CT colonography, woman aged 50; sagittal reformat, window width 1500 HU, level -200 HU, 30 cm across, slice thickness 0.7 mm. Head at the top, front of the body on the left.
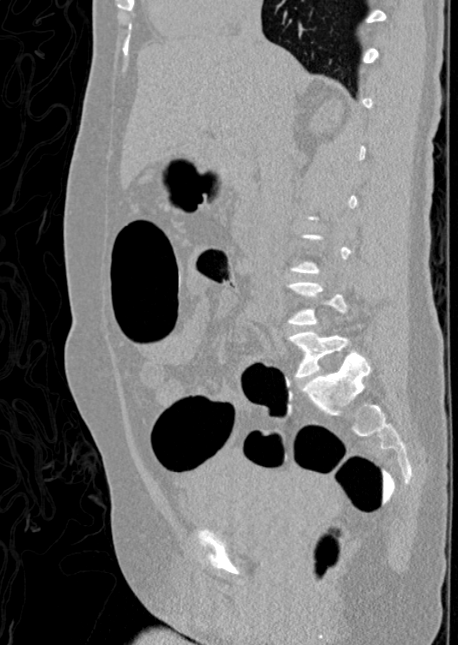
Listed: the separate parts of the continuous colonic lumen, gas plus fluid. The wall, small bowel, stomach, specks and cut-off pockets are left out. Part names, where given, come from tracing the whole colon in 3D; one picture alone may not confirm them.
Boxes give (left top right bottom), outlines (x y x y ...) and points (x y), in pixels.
Patient supine (lying on the back): fluid settles along the posterior wall.
The plane lies 2 cm right of the midline. 8 separate pieces of colon lumen.
1. Transverse colon: (111 221 177 341); 4.4 cm wide; gas-filled, no fluid.
2. Cecum: (151 396 233 471); 4.2 cm wide; gas-filled, no fluid.
3. Right colic (hepatic) flexure: outline (175 161 190 163 201 177 208 174 212 175 214 179 209 196 207 192 202 192 202 201 197 203 196 208 193 210 185 210 171 200 172 195 165 180 169 166); 2.2 cm wide; gas-filled, no fluid.
4. Sigmoid colon: outline (257 363 281 372 284 388 292 394 292 398 285 402 286 405 290 405 290 409 286 409 283 415 270 415 270 408 267 405 255 403 245 394 242 386 242 375 250 366); 2.5 cm wide; a little fluid, tagged (290 HU), up to 4 mm deep, fluid at (287 392 292 400).
5. Sigmoid colon: (244 431 283 466); 2.0 cm wide; no fluid.
6. Upper rectum or lowest sigmoid colon: (294 425 344 472); 2.8 cm wide; gas only.
7. Rectum: (316 536 338 574); 1.4 cm wide; gas only.
8. Upper rectum or lowest sigmoid colon: outline (355 456 371 462 379 470 383 468 393 480 394 488 388 499 383 505 371 511 365 511 354 505 336 478 336 473 340 468); 2.9 cm wide; 15% of it is fluid, tagged bright, near 820 HU, up to 10 mm deep, fluid at (380 468 394 505).